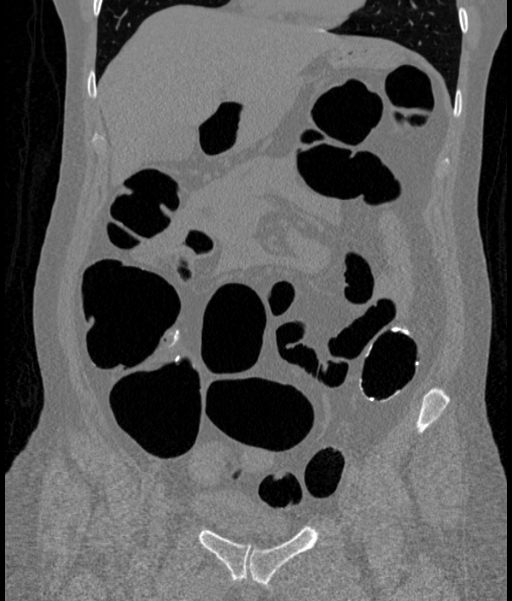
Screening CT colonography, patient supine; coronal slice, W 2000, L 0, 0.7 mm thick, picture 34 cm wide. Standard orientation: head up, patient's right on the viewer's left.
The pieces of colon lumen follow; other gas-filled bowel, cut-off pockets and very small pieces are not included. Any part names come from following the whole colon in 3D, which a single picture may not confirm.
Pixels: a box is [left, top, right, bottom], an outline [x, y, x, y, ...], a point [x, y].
Colon lumen: 13 pieces.
1. Ascending colon near the cecum, on the patient's right: [82, 260, 179, 368]; 5.1 cm wide; filled with gas.
2. Ascending colon near the hepatic flexure, on the patient's right: outline [110, 223, 116, 225, 118, 228, 126, 232, 134, 240, 136, 240, 137, 242, 135, 245, 131, 247, 120, 247, 115, 245, 111, 241, 108, 234, 108, 225]; 1.1 cm wide; gas-filled, no fluid.
3. Cecum, on the patient's right: [110, 360, 200, 457]; 5.2 cm wide; no fluid.
4. Ascending colon near the hepatic flexure, on the patient's right: [111, 170, 178, 237]; 2.5 cm wide; no fluid.
5. Sigmoid colon, near the midline: [202, 284, 265, 372]; 4.0 cm wide; no fluid.
6. Sigmoid colon, across the midline: [206, 378, 312, 451]; 4.4 cm wide; filled with gas.
7. Sigmoid colon, near the midline: [259, 473, 301, 506]; 1.6 cm wide; no fluid.
8. Descending colon, on the patient's left: [298, 145, 399, 204]; 3.1 cm wide; no fluid.
9. Descending colon, on the patient's left: [302, 130, 322, 142]; 0.8 cm wide; gas-filled, no fluid.
10. Sigmoid colon, on the patient's left: [305, 448, 343, 496]; 2.3 cm wide; gas only.
11. Descending colon near the splenic flexure, on the patient's left: [312, 79, 381, 144]; 3.6 cm wide; gas-filled, no fluid.
12. Sigmoid-descending junction, on the patient's left: [362, 331, 415, 399]; 3.1 cm wide; gas, with bright residue at its wall.
13. Splenic flexure, on the patient's left: [386, 65, 433, 109]; 2.6 cm wide; filled with gas.